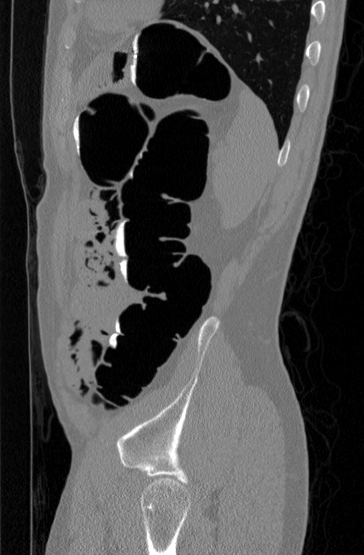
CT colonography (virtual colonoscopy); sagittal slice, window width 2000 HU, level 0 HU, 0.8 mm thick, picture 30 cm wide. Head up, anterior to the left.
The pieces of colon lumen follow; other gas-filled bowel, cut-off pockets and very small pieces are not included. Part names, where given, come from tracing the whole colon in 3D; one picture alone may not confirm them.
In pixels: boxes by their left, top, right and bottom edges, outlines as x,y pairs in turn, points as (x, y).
The fluid lies against the front wall of the bowel, so the patient is prone.
The plane lies 10 cm left of the midline. The open lumen of the colon shows in 4 places.
Transverse colon at (l=73, t=93, r=147, b=186): 4.9 cm wide, about 5% fluid, tagged (800 HU), up to 7 mm deep, fluid at (l=73, t=118, r=80, b=150). Descending colon near the sigmoid colon at outline (184,111,195,113,187,116,207,128,205,182,193,199,159,194,167,204,185,203,190,216,184,238,157,239,183,245,184,251,171,252,182,255,172,262,175,268,196,255,209,270,210,288,187,332,171,338,175,345,151,380,133,397,121,394,127,403,119,405,98,390,103,387,96,377,100,365,112,366,104,357,117,347,110,343,115,323,130,305,144,310,145,297,167,300,164,291,151,292,148,284,137,289,124,280,120,263,129,256,115,248,119,225,130,221,123,214,122,189,158,124): 5.0 cm wide, a little fluid, contrast-tagged, about 1080 HU, up to 11 mm deep, fluid at (l=115, t=221, r=128, b=255), (l=120, t=259, r=128, b=281) and (l=110, t=322, r=124, b=346). Descending colon running into the splenic flexure at (l=130, t=24, r=229, b=99): 5.2 cm wide, 5% of it is fluid, contrast-tagged, about 740 HU, up to 9 mm deep, fluid at (l=130, t=33, r=140, b=82). Transverse colon at (l=141, t=104, r=153, b=119): 0.6 cm wide, no fluid.